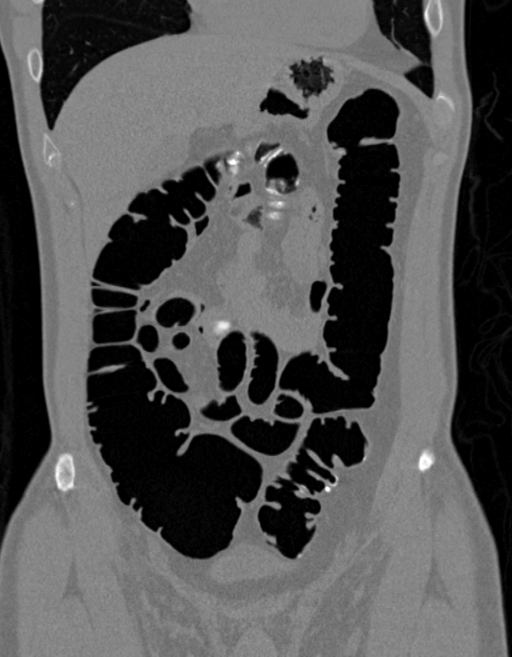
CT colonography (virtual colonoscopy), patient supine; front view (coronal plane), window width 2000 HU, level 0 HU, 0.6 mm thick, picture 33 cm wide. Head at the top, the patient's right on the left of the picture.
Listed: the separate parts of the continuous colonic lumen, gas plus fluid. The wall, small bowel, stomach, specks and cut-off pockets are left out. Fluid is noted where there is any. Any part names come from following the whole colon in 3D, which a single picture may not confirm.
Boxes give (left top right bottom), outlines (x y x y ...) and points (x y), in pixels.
Colon lumen: 8 pieces.
1. Cecum near the ascending colon, on the patient's right: outline (128 345 154 377 147 399 152 402 162 391 161 405 171 395 187 408 188 425 173 432 187 435 176 456 195 436 215 435 260 467 252 499 234 497 240 511 231 539 210 556 183 554 164 539 162 526 153 530 142 520 135 496 125 504 103 445 93 439 97 427 90 425 89 413 98 406 88 407 93 404 88 377 127 363 88 370 91 351); 5.4 cm wide.
2. Ascending colon, on the patient's right: (92 289 136 306); 1.0 cm wide.
3. Hepatic flexure running into the ascending colon, on the patient's right: outline (197 167 203 170 214 193 207 200 195 192 204 210 193 216 184 206 183 213 188 217 185 224 172 214 167 215 172 227 185 231 181 256 172 258 170 265 149 283 138 283 137 289 95 278 101 252 113 241 109 234 115 222 124 215 131 217 134 224 148 219 143 213 129 210 136 197 151 190 167 195 164 182 182 181 186 172); 3.7 cm wide.
4. Ascending colon, on the patient's right: (93 310 135 342); 1.9 cm wide.
5. Hepatic flexure, near the midline: (205 161 217 181); 0.5 cm wide.
6. Transverse colon near the hepatic flexure, near the midline: (256 146 297 194); 1.9 cm wide; about 20% fluid, tagged (230 HU), fluid at (259 150 289 168).
7. Sigmoid colon, on the patient's left: outline (338 417 347 430 353 422 358 426 362 457 346 465 333 452 329 466 304 448 334 480 308 467 322 489 312 494 292 482 293 494 317 501 319 510 303 513 304 526 314 530 289 557 259 520 261 507 282 507 267 500 267 488 281 488 280 478 292 480 290 465 298 462 313 421 319 418 324 425 325 418); 2.1 cm wide; gas, with bright residue at its wall.
8. Splenic flexure running into the transverse colon, on the patient's left: outline (370 89 391 97 398 111 389 138 363 136 357 144 393 145 398 162 389 169 399 177 397 195 388 197 396 205 394 218 384 225 392 230 391 240 379 246 392 269 386 339 371 404 315 412 308 397 281 387 280 378 292 358 307 352 334 377 350 379 331 360 337 348 324 337 326 322 338 319 328 313 328 297 333 287 344 286 335 283 330 267 335 264 332 232 339 223 337 189 346 183 339 178 339 161 347 154 329 140 328 127 346 101); 3.5 cm wide.